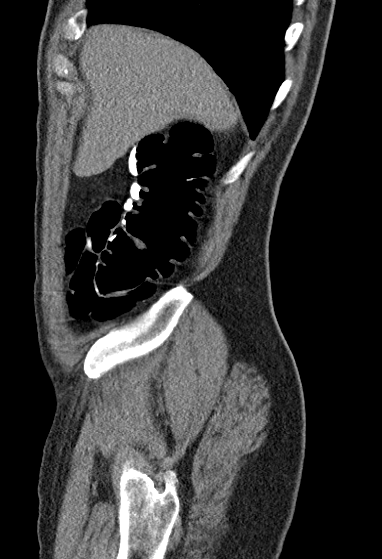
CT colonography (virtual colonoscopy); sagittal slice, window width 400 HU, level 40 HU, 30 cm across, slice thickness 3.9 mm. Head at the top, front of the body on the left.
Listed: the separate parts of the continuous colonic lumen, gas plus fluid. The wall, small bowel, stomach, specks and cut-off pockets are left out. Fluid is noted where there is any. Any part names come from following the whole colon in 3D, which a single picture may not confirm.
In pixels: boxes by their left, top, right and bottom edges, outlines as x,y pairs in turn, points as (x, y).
Position: prone, as the fluid layers on the front side.
The plane lies 12 cm right of the midline. 2 separate pieces of colon lumen.
Cecum at outline (145,284,150,285,151,291,146,295,136,296,125,309,103,317,98,317,95,315,94,309,96,302,99,299,129,298,135,295,136,293,134,291,137,291): 1.4 cm wide. Stretch from the hepatic flexure to the cecum at outline (184,124,201,127,211,141,209,151,187,155,192,159,212,158,208,174,183,179,201,198,191,200,197,213,191,209,184,212,191,221,192,238,185,233,177,236,185,253,180,258,166,258,170,268,165,274,154,266,156,276,146,274,131,287,101,291,97,282,100,265,109,266,102,255,115,255,108,247,122,233,117,231,121,230,134,249,152,250,123,225,128,214,142,215,144,212,137,208,147,201,128,200,131,190,140,189,144,194,151,190,147,184,133,184,160,166,155,160,145,165,139,161,141,168,130,170,133,148,157,135,167,147,174,139,171,133): 3.4 cm wide, 5% of it is fluid, tagged bright, near 840 HU, up to 9 mm deep, fluid at (l=129, t=146, r=140, b=170) and (l=128, t=189, r=145, b=201).